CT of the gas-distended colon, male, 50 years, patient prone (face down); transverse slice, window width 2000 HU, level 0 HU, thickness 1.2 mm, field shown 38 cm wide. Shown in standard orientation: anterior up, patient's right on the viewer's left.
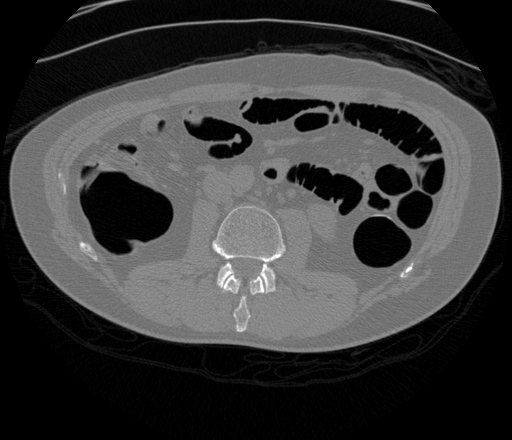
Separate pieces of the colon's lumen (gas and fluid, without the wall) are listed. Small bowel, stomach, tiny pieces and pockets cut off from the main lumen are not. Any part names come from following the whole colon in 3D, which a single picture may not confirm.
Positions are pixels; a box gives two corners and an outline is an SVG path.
The slice lies about 6 cm above the top of the iliac crests. 2 separate pieces of colon lumen.
1. Cecum, on the patient's right: x1=80 y1=172 x2=172 y2=253; 4.6 cm wide; filled with gas.
2. Descending colon, on the patient's left: x1=354 y1=217 x2=410 y2=266; 3.6 cm wide; no fluid.
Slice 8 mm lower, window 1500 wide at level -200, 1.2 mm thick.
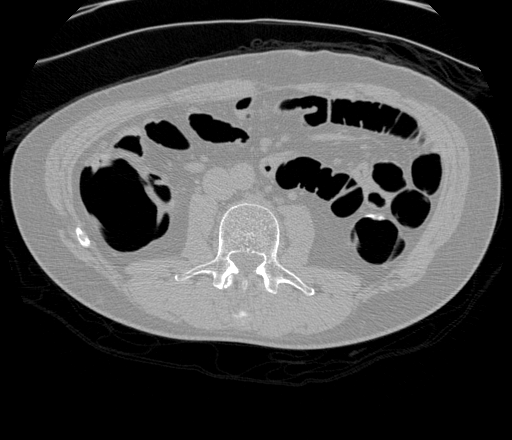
3 separate pieces of colon lumen.
1. Cecum, on the patient's right: outline M118 159L136 171L145 194L155 206V226L165 214L168 218L167 228L160 236L133 250H118L107 242L105 227L88 211L81 196L83 170L90 167L93 175L99 169L111 167Z; 4.2 cm wide; filled with gas.
2. Cecum, on the patient's right: x1=153 y1=185 x2=169 y2=200; 0.8 cm wide; filled with gas.
3. Descending colon, on the patient's left: x1=355 y1=214 x2=397 y2=263; 2.7 cm wide; about 5% fluid, tagged bright, near 320 HU, up to 5 mm deep, fluid at x1=364 y1=214 x2=385 y2=220.
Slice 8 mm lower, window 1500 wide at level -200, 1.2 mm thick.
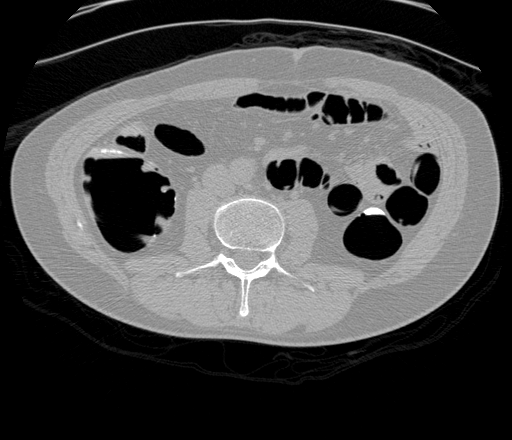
The open lumen of the colon shows in 2 places.
1. Cecum, on the patient's right: outline M103 146L142 160L139 168L143 173L154 172L167 179L169 183L161 185L160 192H174L173 212L166 217L157 213L153 225L159 232L136 235L143 246L133 251L118 249L104 237L91 193L84 187V183L92 180L85 171V155Z; 4.8 cm wide; fluid fills about 5%, near 140 HU, up to 11 mm deep, fluid at x1=85 y1=146 x2=130 y2=160.
2. Descending colon, on the patient's left: x1=343 y1=208 x2=401 y2=259; 3.3 cm wide; 5% of it is fluid, contrast-tagged, about 1320 HU, up to 6 mm deep, fluid at x1=363 y1=208 x2=383 y2=215.